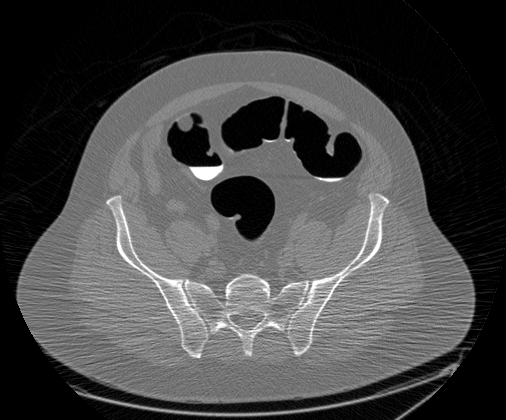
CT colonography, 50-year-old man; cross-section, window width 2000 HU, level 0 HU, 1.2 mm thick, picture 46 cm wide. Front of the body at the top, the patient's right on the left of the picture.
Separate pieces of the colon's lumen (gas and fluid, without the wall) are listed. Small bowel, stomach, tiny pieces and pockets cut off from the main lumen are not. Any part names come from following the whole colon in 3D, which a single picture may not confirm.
Positions are pixels; a box gives two corners and an outline is an SVG path.
The fluid lies against the back wall of the bowel, so the patient is supine (face up).
Height: about 6 cm below the top of the iliac crests. Colon lumen: 4 pieces.
Sigmoid colon, on the patient's right, at outline M192 114L200 118V122L195 124L206 129L209 147L205 154L210 157L214 153L216 154L222 165L221 170L207 180L195 176L188 164L178 160L173 155L168 143V134L174 123L182 132H188L193 127Z: 2.9 cm wide, fluid fills about 20%, tagged (1240 HU), up to 16 mm deep, fluid at x1=189 y1=164 x2=222 y2=180. Upper rectum or lowest sigmoid colon, near the midline, at x1=211 y1=176 x2=274 y2=238: 3.6 cm wide, filled with gas. Sigmoid colon, near the midline, at x1=222 y1=97 x2=284 y2=150: 3.5 cm wide, gas-filled; some tagged residue lies along the wall. Sigmoid colon, on the patient's left, at outline M290 102L323 121L329 136L324 148L331 157L335 153L334 144L338 135L347 133L355 139L360 157L342 179H317L303 165L293 147L295 138L285 137Z: 3.1 cm wide, under 5% fluid, tagged bright, near 870 HU, up to 5 mm deep, fluid at x1=318 y1=177 x2=342 y2=181.
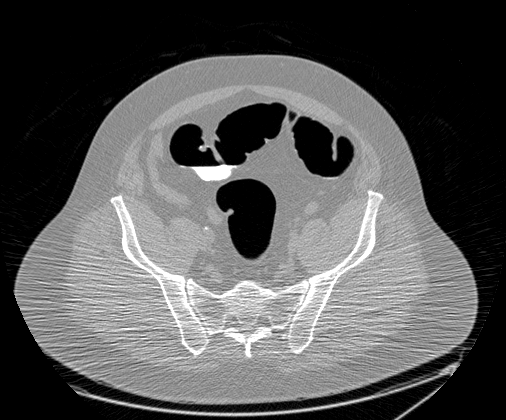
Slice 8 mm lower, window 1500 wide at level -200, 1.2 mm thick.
Colon lumen: 3 pieces.
Sigmoid colon, near the midline, at outline M273 103L285 107L277 134L271 138L265 136L258 148L245 151L244 160L231 168L226 177L203 179L173 158L172 137L180 127L189 124L201 131L199 137L203 142L197 149L205 152L209 148L214 160L219 165L224 164L215 145L216 141H221L216 131L222 120L241 108Z: 3.9 cm wide, 10% of it is fluid, contrast-tagged, about 1140 HU, up to 17 mm deep, fluid at x1=188 y1=162 x2=235 y2=180. Upper rectum or lowest sigmoid colon, near the midline, at x1=217 y1=179 x2=275 y2=257: 3.9 cm wide, gas-filled, no fluid. Sigmoid colon, on the patient's left, at outline M301 117L318 122L331 133V159L334 162L338 157V139L343 137L350 143L351 159L337 175L314 173L299 156L293 127Z: 3.3 cm wide, gas-filled, no fluid.
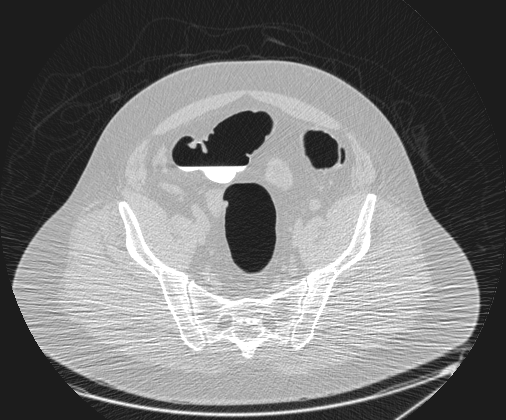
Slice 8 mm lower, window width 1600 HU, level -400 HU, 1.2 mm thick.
3 separate pieces of colon lumen.
Sigmoid colon, near the midline, at outline M246 111L264 112L271 120V127L262 142L250 153L244 154L248 158L247 163L228 182L214 181L200 169H181L175 162L173 150L182 138L190 137L186 145L195 149L199 144L206 154L208 149L204 141L209 140L214 129L224 120Z: 3.7 cm wide, fluid fills about 15%, tagged bright, near 1100 HU, up to 17 mm deep, fluid at x1=179 y1=165 x2=244 y2=183. Upper rectum or lowest sigmoid colon, near the midline, at x1=224 y1=183 x2=275 y2=271: 4.5 cm wide, filled with gas. Sigmoid colon, on the patient's left, at x1=304 y1=131 x2=337 y2=167: 2.7 cm wide, gas-filled, no fluid.